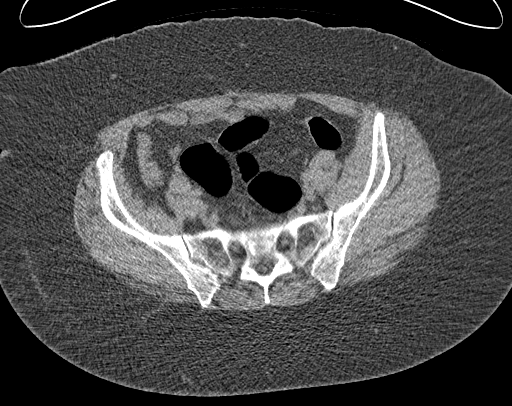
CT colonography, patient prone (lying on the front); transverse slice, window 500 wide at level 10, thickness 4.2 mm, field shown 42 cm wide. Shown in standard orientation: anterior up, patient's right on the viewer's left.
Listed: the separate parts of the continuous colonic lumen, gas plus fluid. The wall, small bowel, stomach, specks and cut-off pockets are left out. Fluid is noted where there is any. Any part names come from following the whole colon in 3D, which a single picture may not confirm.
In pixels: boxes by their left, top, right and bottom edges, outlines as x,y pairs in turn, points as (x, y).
Height: about 5 cm below the iliac crests. Colon lumen: 5 pieces.
| Part | Side | Place | Width |
| --- | --- | --- | --- |
| colon | on the patient's right | outline (207,144,209,144,214,153,218,168,225,171,225,176,229,180,228,187,223,192,215,193,210,191,187,173,182,166,181,158,188,149) | 2.6 cm |
| colon | near the midline | outline (254,118,263,120,266,124,266,127,258,136,250,140,242,141,240,143,241,146,235,147,233,149,230,147,228,148,219,140,223,133,230,127,247,119) | 1.7 cm |
| colon | near the midline | (l=240, t=156, r=255, b=176) | 1.1 cm |
| colon | near the midline | (l=249, t=174, r=299, b=208) | 2.5 cm |
| colon | on the patient's left | (l=310, t=118, r=338, b=147) | 1.7 cm |
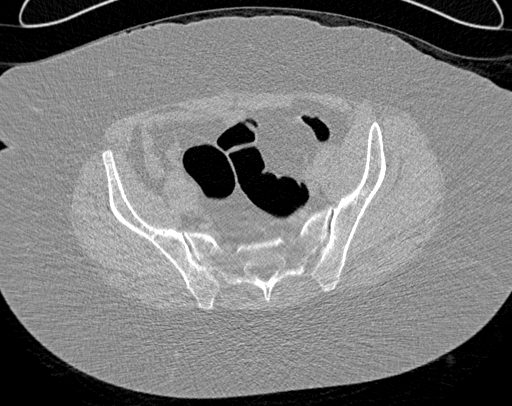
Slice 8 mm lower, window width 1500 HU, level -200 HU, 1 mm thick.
The open lumen of the colon shows in 4 places.
| Part | Side | Place | Width |
| --- | --- | --- | --- |
| colon | on the patient's right | (l=183, t=145, r=234, b=197) | 3.1 cm |
| colon | near the midline | outline (239,123,243,124,253,133,253,140,234,144,225,150,217,143,218,138,228,129) | 1.5 cm |
| colon | near the midline | outline (253,147,263,162,261,174,270,173,276,179,291,178,300,188,301,183,306,188,306,201,296,206,289,214,270,213,257,206,242,189,237,169,229,155) | 3.0 cm |
| colon | on the patient's left | outline (302,117,308,117,309,119,316,118,323,123,328,130,327,138,324,140,320,140,314,131,316,129,308,124) | 1.0 cm |
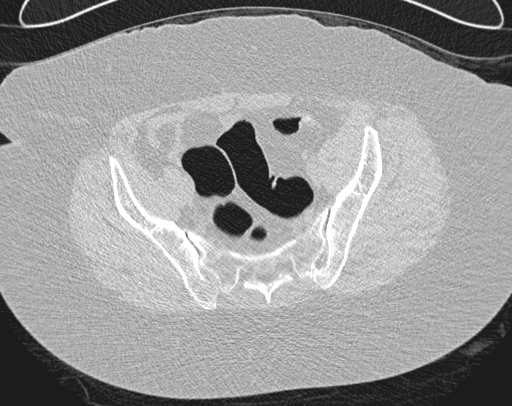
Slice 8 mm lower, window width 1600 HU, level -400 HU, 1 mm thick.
The open lumen of the colon shows in 5 places.
| Part | Side | Place | Width |
| --- | --- | --- | --- |
| colon | on the patient's right | (l=182, t=146, r=234, b=196) | 3.1 cm |
| colon | near the midline | (l=214, t=203, r=251, b=234) | 2.2 cm |
| colon | near the midline | outline (243,121,253,129,254,139,267,166,268,178,273,176,271,189,275,188,278,178,288,180,298,177,307,183,312,199,301,211,286,217,274,213,240,186,228,154,216,143,236,123) | 2.8 cm |
| colon | near the midline | (l=252, t=228, r=265, b=238) | 0.7 cm |
| colon | near the midline | (l=273, t=118, r=299, b=133) | 1.1 cm |